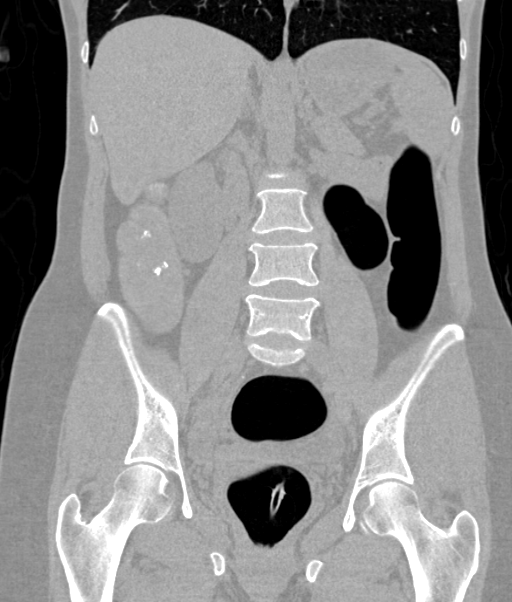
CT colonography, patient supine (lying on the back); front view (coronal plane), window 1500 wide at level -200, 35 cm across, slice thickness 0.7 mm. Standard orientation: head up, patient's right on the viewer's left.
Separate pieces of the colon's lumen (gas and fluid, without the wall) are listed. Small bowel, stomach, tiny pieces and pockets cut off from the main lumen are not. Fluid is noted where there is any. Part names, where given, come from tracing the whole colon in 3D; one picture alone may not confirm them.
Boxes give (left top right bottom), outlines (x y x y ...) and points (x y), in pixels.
5 separate pieces of colon lumen.
1. Ascending colon near the right colic (hepatic) flexure, on the patient's right: (117 206 188 325); 4.4 cm wide; filled with fluid, untagged (60 HU).
2. Rectum, near the midline: outline (279 466 292 468 301 474 307 483 310 500 303 516 279 540 272 545 269 542 263 544 250 537 230 503 228 490 236 481) (less an island that is not lumen, at outline (284 478 286 480 284 485 285 491 287 493 284 496 274 518 271 520 269 518 268 510 271 492 270 488)); 2.7 cm wide.
3. Rectosigmoid region, near the midline: (232 376 326 439); 4.3 cm wide.
4. Sigmoid colon, on the patient's left: outline (338 185 355 190 364 204 382 221 387 247 384 258 373 267 361 268 353 263 326 215 326 193); 3.1 cm wide.
5. Descending colon near the sigmoid colon, on the patient's left: (387 148 440 328); 3.4 cm wide.